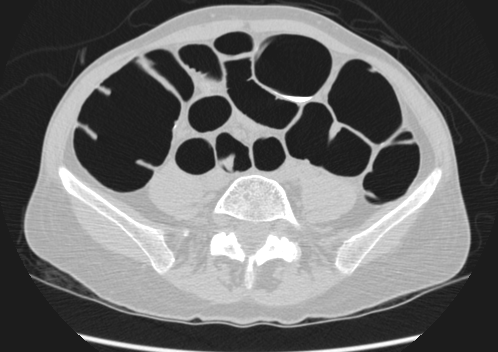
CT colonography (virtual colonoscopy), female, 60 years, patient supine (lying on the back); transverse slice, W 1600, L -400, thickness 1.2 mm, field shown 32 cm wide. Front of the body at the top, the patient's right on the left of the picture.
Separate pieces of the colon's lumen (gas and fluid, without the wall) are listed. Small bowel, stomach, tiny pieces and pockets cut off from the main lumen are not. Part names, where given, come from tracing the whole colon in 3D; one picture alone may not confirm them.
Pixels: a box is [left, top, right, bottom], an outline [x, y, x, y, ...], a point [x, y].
The slice lies about 2 cm below the iliac crests. 6 separate pieces of colon lumen.
Ascending colon near the cecum, on the patient's right, at [74, 62, 180, 191]: 4.8 cm wide, filled with gas. Cecum, on the patient's right, at outline [155, 50, 163, 50, 170, 53, 190, 78, 193, 89, 188, 99, 183, 99, 175, 86, 154, 67, 155, 62, 146, 56, 146, 54]: 1.4 cm wide, gas-filled, no fluid. Transverse colon, on the patient's left, at [255, 35, 330, 101]: 3.9 cm wide, fluid fills about 5%, contrast-tagged, about 1440 HU, up to 5 mm deep, fluid at [285, 94, 310, 101]. Sigmoid colon, on the patient's left, at outline [309, 103, 322, 104, 331, 116, 328, 144, 344, 128, 370, 148, 367, 163, 358, 174, 337, 174, 306, 157, 290, 154, 286, 133, 300, 119]: 2.7 cm wide, filled with gas. Transverse colon, on the patient's left, at [328, 60, 400, 142]: 3.8 cm wide, no fluid. Sigmoid-descending junction, on the patient's left, at [363, 144, 418, 202]: 2.8 cm wide, gas only.